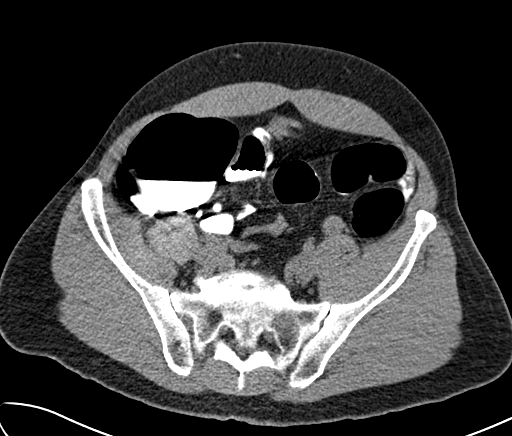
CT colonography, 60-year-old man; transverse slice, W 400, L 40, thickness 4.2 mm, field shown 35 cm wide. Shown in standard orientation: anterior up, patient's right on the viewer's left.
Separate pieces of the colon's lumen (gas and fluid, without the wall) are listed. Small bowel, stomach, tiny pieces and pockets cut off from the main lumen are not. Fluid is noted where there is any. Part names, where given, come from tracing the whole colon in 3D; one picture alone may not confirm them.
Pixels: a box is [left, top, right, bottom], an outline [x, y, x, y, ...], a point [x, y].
Position: supine (lying on the back), as the fluid layers on the posterior side.
Level: about 6 cm below the top of the iliac crests. The open lumen of the colon shows in 5 places.
Ascending colon, on the patient's right, at [118, 168, 134, 191]: 0.9 cm wide. Cecum near the ascending colon, on the patient's right, at [128, 114, 235, 214]: 5.3 cm wide, fluid fills about 25%, tagged bright, near 1130 HU, up to 25 mm deep, fluid at [144, 178, 216, 214]. Sigmoid colon, on the patient's left, at [274, 162, 318, 202]: 2.6 cm wide. Sigmoid colon, on the patient's left, at [333, 144, 404, 191]: 2.3 cm wide. Sigmoid-descending junction, on the patient's left, at [354, 190, 402, 234]: 2.4 cm wide.